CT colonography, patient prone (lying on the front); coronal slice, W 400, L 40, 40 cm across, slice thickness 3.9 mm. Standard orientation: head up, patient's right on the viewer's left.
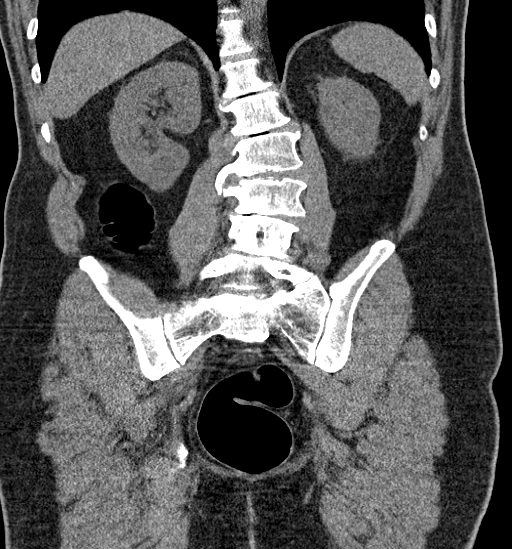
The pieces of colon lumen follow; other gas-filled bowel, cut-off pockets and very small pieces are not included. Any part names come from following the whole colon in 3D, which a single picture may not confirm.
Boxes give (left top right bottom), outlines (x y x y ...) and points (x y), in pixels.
The open lumen of the colon shows in 2 places.
1. Ascending colon near the right colic (hepatic) flexure, on the patient's right: (102 186 151 248); 2.7 cm wide; filled with gas.
2. Rectum near the sigmoid colon, near the midline: (198 367 290 471); 4.9 cm wide; gas only.